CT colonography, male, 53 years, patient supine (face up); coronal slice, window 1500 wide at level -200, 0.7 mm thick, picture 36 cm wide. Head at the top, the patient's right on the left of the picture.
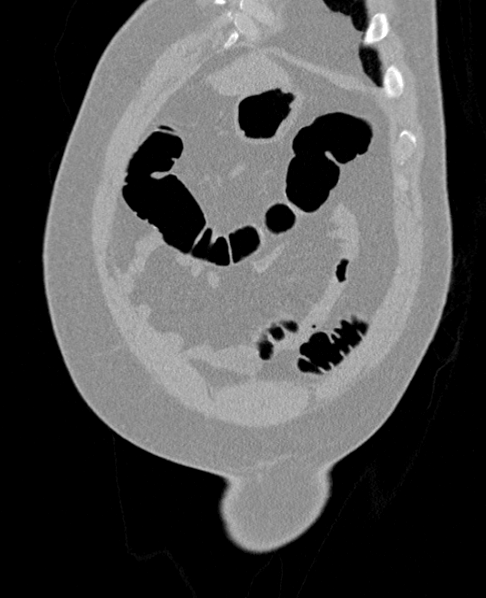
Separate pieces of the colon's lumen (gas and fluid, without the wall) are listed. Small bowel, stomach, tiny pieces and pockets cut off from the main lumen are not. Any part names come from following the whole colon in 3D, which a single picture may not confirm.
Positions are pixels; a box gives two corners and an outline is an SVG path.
Colon lumen: 7 pieces.
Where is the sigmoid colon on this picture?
Near the midline, x1=261 y1=342 x2=271 y2=358, 0.7 cm wide, filled with gas; near the midline, x1=270 y1=328 x2=282 y2=338, 0.7 cm wide, filled with gas.
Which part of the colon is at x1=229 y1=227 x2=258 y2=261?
Transverse colon, 1.9 cm wide, gas only.
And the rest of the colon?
Transverse colon, on the patient's right, outline M154 132L179 138L182 148L178 157L170 158L173 162L169 169L155 170L149 175L156 180L174 175L187 189L204 219L191 249L210 229L208 245L223 238L228 264H216L193 255L191 249L184 252L169 244L159 228L147 217H140L126 201L123 187L128 184L130 160Z, 3.6 cm wide, gas-filled, no fluid.
Transverse colon, near the midline, x1=266 y1=204 x2=294 y2=231, 1.9 cm wide, gas-filled, no fluid.
Transverse colon near the left colic (splenic) flexure, on the patient's left, outline M334 113L362 120L370 129L369 142L364 152L344 162L329 150L323 152L338 168L337 181L316 209L305 211L286 192L288 169L296 156L293 141L302 128L313 124L318 117Z, 3.4 cm wide, filled with gas.
Sigmoid-descending junction, on the patient's left, outline M343 321L350 325H353L354 322L365 325L363 332L357 328L355 330L360 338L359 340L353 345L348 343L347 352L341 349L338 351L341 358L337 363L334 364L328 360L329 368L326 369L318 365L316 367L318 371L302 370L298 365L299 360L303 359L310 362L311 359L300 352L301 346L308 343L313 334L319 332L325 333L328 341L334 344L335 340L332 334L337 339L341 337L335 329H341Z, 1.9 cm wide, filled with gas.